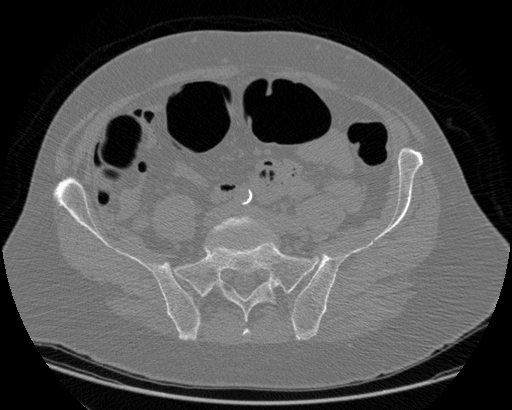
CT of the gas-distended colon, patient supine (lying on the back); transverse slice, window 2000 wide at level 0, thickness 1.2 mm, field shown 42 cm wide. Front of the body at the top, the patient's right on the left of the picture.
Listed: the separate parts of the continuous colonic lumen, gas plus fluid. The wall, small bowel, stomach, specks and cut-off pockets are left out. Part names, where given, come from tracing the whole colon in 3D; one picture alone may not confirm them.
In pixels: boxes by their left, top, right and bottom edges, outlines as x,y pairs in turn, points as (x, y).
Level: about 6 cm below the top of the iliac crests. The open lumen of the colon shows in 4 places.
Cecum near the ascending colon, on the patient's right, at (l=102, t=116, r=140, b=166): 2.6 cm wide, no fluid. Transverse colon, on the patient's right, at (l=167, t=82, r=229, b=151): 4.9 cm wide, gas-filled, no fluid. Transverse colon, on the patient's left, at (l=244, t=79, r=330, b=143): 4.7 cm wide, filled with gas. Sigmoid-descending junction, on the patient's left, at (l=348, t=123, r=386, b=164): 2.2 cm wide, filled with gas.